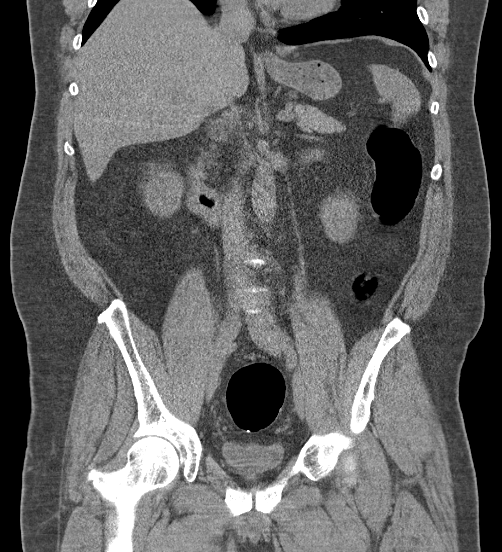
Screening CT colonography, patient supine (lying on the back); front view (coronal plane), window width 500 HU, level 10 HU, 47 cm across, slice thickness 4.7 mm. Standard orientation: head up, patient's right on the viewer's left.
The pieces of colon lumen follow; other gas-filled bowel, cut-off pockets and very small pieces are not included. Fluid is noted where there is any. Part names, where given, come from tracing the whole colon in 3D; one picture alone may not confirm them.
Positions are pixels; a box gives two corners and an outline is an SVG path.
2 separate pieces of colon lumen.
1. Rectosigmoid region, near the midline: x1=227 y1=364 x2=284 y2=430; 5.1 cm wide.
2. Descending colon, on the patient's left: x1=368 y1=129 x2=420 y2=221; 4.1 cm wide.